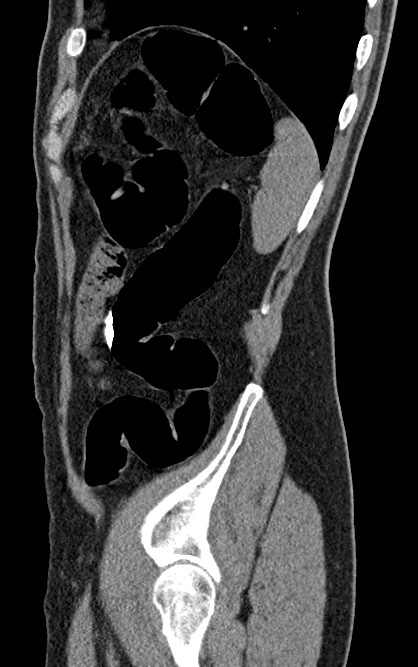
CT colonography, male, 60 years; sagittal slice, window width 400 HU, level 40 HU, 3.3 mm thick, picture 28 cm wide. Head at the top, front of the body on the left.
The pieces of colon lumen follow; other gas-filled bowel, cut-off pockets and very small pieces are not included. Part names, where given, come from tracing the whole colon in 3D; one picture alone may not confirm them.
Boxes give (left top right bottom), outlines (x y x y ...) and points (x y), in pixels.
The fluid lies against the anterior wall of the bowel, so the patient is prone.
The plane lies 10 cm left of the midline. 6 separate pieces of colon lumen.
Transverse colon at outline (160 152 174 154 182 165 183 173 178 178 185 188 183 212 172 224 160 219 164 229 148 241 128 246 108 230 94 183 84 173 85 164 94 158 97 170 113 166 118 171 117 184 104 200 108 207 130 190 129 183 141 194 148 192 136 178 136 171 143 160 155 158): 3.3 cm wide, no fluid. Sigmoid colon near the descending colon at outline (122 397 139 398 160 409 169 435 180 448 183 446 176 416 180 409 200 401 205 408 205 427 194 450 186 451 177 461 152 464 132 447 123 429 117 440 124 451 121 466 110 478 90 480 90 426 102 408): 2.7 cm wide, filled with gas. Descending colon at outline (214 194 225 194 237 204 234 246 209 285 186 300 168 319 155 320 155 326 135 341 145 345 152 339 167 337 171 340 169 352 176 349 179 340 198 341 213 358 214 376 204 385 160 387 118 359 107 343 106 320 144 262 172 241): 3.8 cm wide, a little fluid, tagged (2140 HU), up to 6 mm deep, fluid at (106 312 114 346). Left colic (splenic) flexure at (116 75 150 106): 1.4 cm wide, gas-filled, no fluid. Left colic (splenic) flexure at outline (163 32 209 40 221 53 222 66 202 87 192 112 181 110 170 99 169 94 174 90 170 86 166 88 144 59 144 47): 3.7 cm wide, gas only. Descending colon at (197 64 270 153): 4.2 cm wide, no fluid.